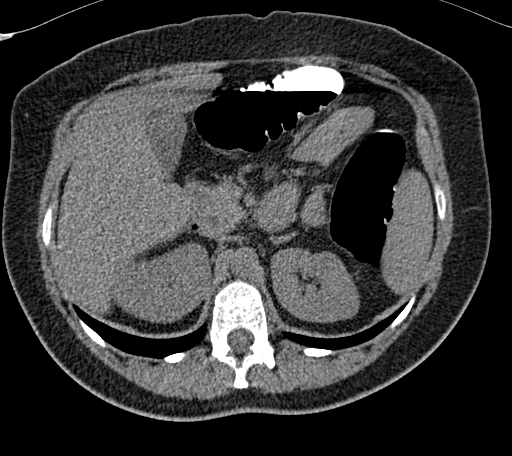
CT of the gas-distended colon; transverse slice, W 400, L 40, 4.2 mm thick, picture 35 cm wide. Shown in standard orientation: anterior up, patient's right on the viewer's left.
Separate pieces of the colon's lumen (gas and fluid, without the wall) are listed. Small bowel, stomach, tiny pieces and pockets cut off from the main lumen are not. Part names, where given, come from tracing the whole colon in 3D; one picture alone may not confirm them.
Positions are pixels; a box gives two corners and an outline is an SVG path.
Position: prone, as the fluid layers on the front side.
Level: about 13 cm above the iliac crests. The open lumen of the colon shows in 2 places.
Transverse colon, near the midline, at outline M307 66L336 72L334 96L326 103L318 102L310 112L297 109L295 121L288 128L280 120V131L275 137L265 127V140L256 149L220 146L197 125L196 114L203 105L214 104L240 88L271 84L277 76Z: 3.7 cm wide, about 25% fluid, tagged bright, near 790 HU, up to 19 mm deep, fluid at x1=239 y1=66 x2=336 y2=93. Splenic flexure, on the patient's left, at outline M383 130L399 139L402 157L390 186V214L381 219L380 245L372 259H364L333 237V201L352 158L366 141Z: 3.8 cm wide, gas only.
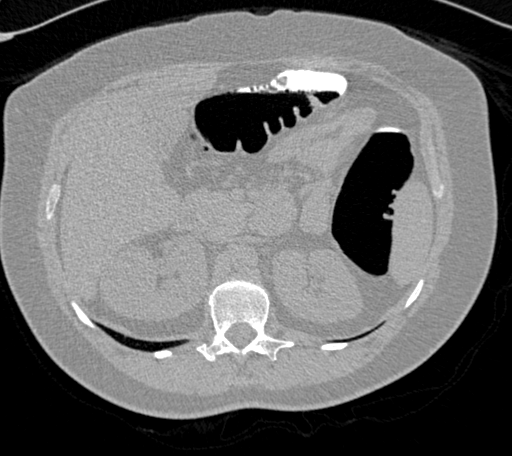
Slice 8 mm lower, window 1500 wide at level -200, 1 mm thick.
3 separate pieces of colon lumen.
Transverse colon, near the midline, at outline M288 70L305 71L302 94L311 110L302 116L299 106L293 105L294 124L286 126L279 115L280 128L273 133L264 120L266 139L257 151L245 150L239 138L233 150L216 149L200 131L195 112L201 101L236 94L240 88L268 85L276 78L285 85Z: 3.3 cm wide, 15% of it is fluid, tagged bright, near 750 HU, up to 17 mm deep, fluid at x1=237 y1=70 x2=305 y2=94. Transverse colon, on the patient's left, at x1=314 y1=71 x2=340 y2=102: 1.8 cm wide, about 80% fluid, tagged (760 HU), up to 16 mm deep, fluid at x1=314 y1=71 x2=340 y2=94. Descending colon running into the splenic flexure, on the patient's left, at outline M387 127L398 129L406 137L412 166L402 185L390 190L394 197L387 207L392 213L388 210L381 214L391 221L390 246L385 272L375 274L364 270L344 252L333 235L332 224L350 168L377 130Z: 3.6 cm wide, under 5% fluid, tagged bright, near 690 HU, up to 4 mm deep, fluid at x1=377 y1=127 x2=399 y2=132.
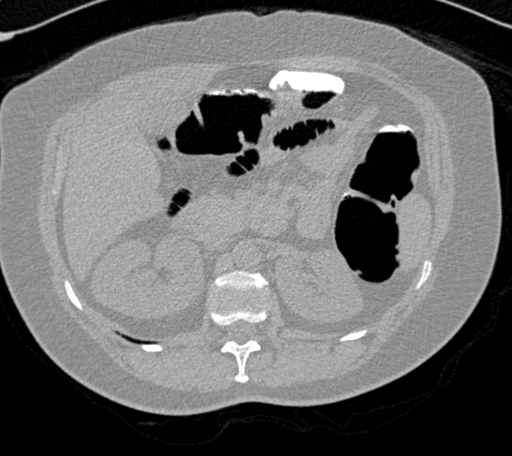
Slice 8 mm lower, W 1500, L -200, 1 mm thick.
4 separate pieces of colon lumen.
Transverse colon, near the midline, at x1=176 y1=89 x2=269 y2=154: 3.0 cm wide, fluid fills about 5%, tagged (310 HU), up to 6 mm deep, fluid at x1=208 y1=89 x2=255 y2=96. Transverse colon, on the patient's left, at x1=300 y1=73 x2=337 y2=107: 1.8 cm wide, about 70% fluid, tagged bright, near 800 HU, up to 14 mm deep, fluid at x1=300 y1=73 x2=337 y2=93. Descending colon running into the splenic flexure, on the patient's left, at x1=335 y1=197 x2=397 y2=281: 4.0 cm wide, gas only. Splenic flexure, on the patient's left, at x1=350 y1=126 x2=418 y2=201: 3.3 cm wide, about 5% fluid, tagged (730 HU), up to 6 mm deep, fluid at x1=381 y1=126 x2=409 y2=133.